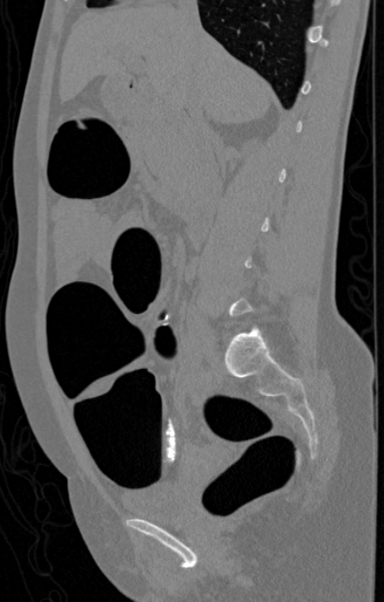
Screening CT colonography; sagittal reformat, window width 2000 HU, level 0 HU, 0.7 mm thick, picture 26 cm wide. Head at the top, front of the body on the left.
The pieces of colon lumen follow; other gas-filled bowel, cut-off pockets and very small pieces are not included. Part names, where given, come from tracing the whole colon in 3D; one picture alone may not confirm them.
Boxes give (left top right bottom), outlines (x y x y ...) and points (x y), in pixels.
The fluid lies against the back wall of the bowel, so the patient is supine (lying on the back).
The plane lies 3 cm right of the midline. 7 separate pieces of colon lumen.
| Part | Place | Width | Content |
| --- | --- | --- | --- |
| ascending colon | (47 282 144 397) | 5.6 cm | gas only |
| transverse colon near the right colic (hepatic) flexure | (48 119 129 198) | 4.7 cm | gas-filled, no fluid |
| cecum | (74 369 176 487) | 5.7 cm | about 10% fluid, contrast-tagged, about 440 HU, up to 12 mm deep, fluid at (160 406 176 477) |
| sigmoid colon | (112 228 160 313) | 3.3 cm | filled with gas |
| sigmoid colon | (155 326 175 356) | 1.3 cm | filled with gas |
| rectum | outline (276 436 289 440 299 450 301 459 296 472 292 472 281 486 246 501 227 514 209 511 203 503 206 488 236 463 250 446) | 3.4 cm | about 5% fluid, about 150 HU, up to 6 mm deep, fluid at (293 445 301 472) |
| upper rectum or lowest sigmoid colon | (205 396 271 441) | 2.8 cm | filled with gas |